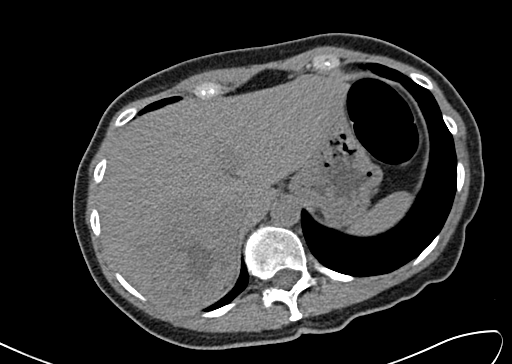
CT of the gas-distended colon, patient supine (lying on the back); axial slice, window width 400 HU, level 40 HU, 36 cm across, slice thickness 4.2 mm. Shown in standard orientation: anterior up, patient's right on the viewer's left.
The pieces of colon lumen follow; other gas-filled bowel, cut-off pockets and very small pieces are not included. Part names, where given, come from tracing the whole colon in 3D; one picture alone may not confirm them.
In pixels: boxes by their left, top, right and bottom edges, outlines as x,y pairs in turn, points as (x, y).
Height: about 16 cm above the top of the iliac crests. Colon lumen: one piece.
Splenic flexure, on the patient's left, at (l=349, t=80, r=416, b=162): 3.9 cm wide, no fluid.